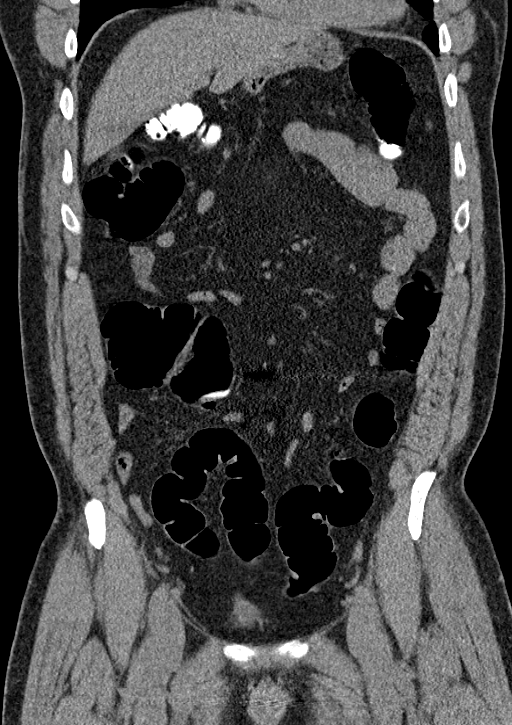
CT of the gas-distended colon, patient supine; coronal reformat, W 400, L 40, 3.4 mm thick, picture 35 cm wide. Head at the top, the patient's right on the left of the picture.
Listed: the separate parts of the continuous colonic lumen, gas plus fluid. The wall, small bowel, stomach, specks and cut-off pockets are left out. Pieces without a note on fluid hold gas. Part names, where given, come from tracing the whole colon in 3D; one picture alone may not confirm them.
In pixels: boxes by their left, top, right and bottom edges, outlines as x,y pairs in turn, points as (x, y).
12 separate pieces of colon lumen.
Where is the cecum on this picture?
Cecum near the ascending colon, on the patient's right, (l=101, t=304, r=192, b=386), 4.0 cm wide; on the patient's right, outline (210,319,219,322,229,347,228,360,231,363,232,379,228,391,201,396,182,395,175,388,173,379,186,364,192,361,192,364,201,363,202,358,206,357,206,350,193,346,199,337,198,325,201,321), 2.5 cm wide, gas, with bright residue at its wall.
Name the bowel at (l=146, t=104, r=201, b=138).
Transverse colon, 1.9 cm wide, fluid-filled, almost no gas, tagged bright, near 990 HU.
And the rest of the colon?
Transverse colon running into the hepatic flexure, on the patient's right, outline (166,164,181,176,181,189,160,223,144,236,124,238,107,218,88,210,83,195,88,184,103,177,116,181,120,187,113,195,123,203,128,197,128,188,136,187,137,181,150,188,141,176,145,169,158,175,154,166), 2.8 cm wide.
Transverse colon, on the patient's right, (l=111, t=166, r=127, b=179), 0.7 cm wide.
Sigmoid colon, on the patient's right, outline (204,430,225,430,233,435,258,472,266,514,263,521,251,523,267,530,268,541,252,556,245,557,234,547,230,538,234,528,226,527,222,511,227,498,225,486,231,480,246,477,231,475,228,470,241,461,238,453,224,460,218,451,213,465,201,469,203,482,196,494,177,499,203,519,202,526,185,540,177,541,167,528,179,516,161,521,155,514,155,485,168,474,180,481,186,479,174,468,174,459,179,451,190,450,193,438), 2.6 cm wide.
Sigmoid colon, on the patient's right, outline (204,531,208,531,213,536,215,542,214,550,208,555,206,555,203,552,196,551,190,547,190,545), 1.3 cm wide.
Transverse colon, on the patient's right, (l=208, t=128, r=218, b=141), 0.7 cm wide, fluid-filled, almost no gas, tagged bright, near 570 HU.
Sigmoid colon, on the patient's left, outline (348,461,364,470,368,479,364,486,371,498,363,514,350,522,332,522,319,509,310,513,311,520,326,528,324,535,330,539,328,551,334,560,327,573,301,586,301,575,290,566,292,558,280,542,279,530,284,525,276,522,277,508,296,488,311,487,320,494,328,486,342,495,345,490,335,477,335,464), 2.8 cm wide.
Left colic (splenic) flexure running into the transverse colon, on the patient's left, outline (361,50,375,51,403,73,404,78,397,87,401,89,406,85,404,99,409,99,409,105,399,143,381,134,380,131,384,130,373,123,372,119,376,115,370,110,371,104,376,102,370,100,372,95,369,92,360,93,353,84,350,64), 2.7 cm wide, gas, with bright residue at its wall.
Sigmoid-descending junction, on the patient's left, (l=355, t=397, r=395, b=444), 2.6 cm wide.
Descending colon, on the patient's left, outline (408,284,438,296,438,304,433,319,425,326,427,337,418,359,406,358,408,363,414,364,412,367,404,364,390,368,384,363,384,356,398,360,403,357,387,352,384,342,385,328,392,320,405,320,397,308,397,302,401,291), 2.5 cm wide.